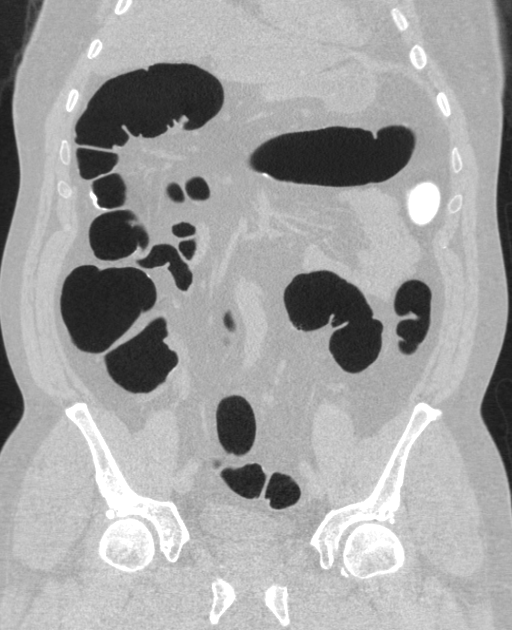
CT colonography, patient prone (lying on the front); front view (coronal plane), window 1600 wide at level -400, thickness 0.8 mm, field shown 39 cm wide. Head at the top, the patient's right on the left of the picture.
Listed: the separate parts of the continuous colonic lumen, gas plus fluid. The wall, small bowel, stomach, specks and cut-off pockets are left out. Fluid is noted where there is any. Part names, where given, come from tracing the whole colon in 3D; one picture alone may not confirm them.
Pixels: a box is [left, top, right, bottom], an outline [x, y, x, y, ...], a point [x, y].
Colon lumen: 14 pieces.
Loop of colon, on the patient's right, at [61, 266, 155, 351]: 5.4 cm wide. Loop of colon, on the patient's right, at [76, 64, 222, 147]: 4.7 cm wide. Loop of colon, on the patient's right, at [77, 149, 115, 178]: 1.9 cm wide. Loop of colon, on the patient's right, at [90, 211, 146, 259]: 3.2 cm wide. Loop of colon, on the patient's right, at [94, 174, 124, 207]: 2.0 cm wide, gas-filled; some tagged residue lies along the wall. Loop of colon, on the patient's right, at outline [159, 319, 163, 321, 165, 330, 161, 341, 175, 355, 175, 364, 147, 392, 131, 391, 110, 374, 106, 356]: 3.9 cm wide. Loop of colon, on the patient's right, at [168, 185, 182, 200]: 0.8 cm wide. Loop of colon, on the patient's right, at [187, 178, 208, 198]: 1.4 cm wide. Loop of colon, near the midline, at [217, 397, 254, 453]: 2.8 cm wide. Loop of colon, near the midline, at [223, 464, 264, 497]: 2.1 cm wide. Loop of colon, on the patient's left, at [253, 127, 413, 186]: 4.4 cm wide. Loop of colon, near the midline, at [266, 474, 299, 508]: 2.0 cm wide. Loop of colon, on the patient's left, at outline [319, 271, 330, 272, 356, 288, 371, 312, 371, 319, 381, 325, 376, 357, 355, 372, 345, 369, 330, 348, 334, 332, 345, 327, 348, 320, 333, 325, 335, 314, 331, 312, 325, 324, 306, 329, 301, 323, 294, 323, 286, 306, 285, 292, 296, 276]: 3.8 cm wide. Loop of colon, on the patient's left, at [395, 281, 430, 351]: 2.3 cm wide.